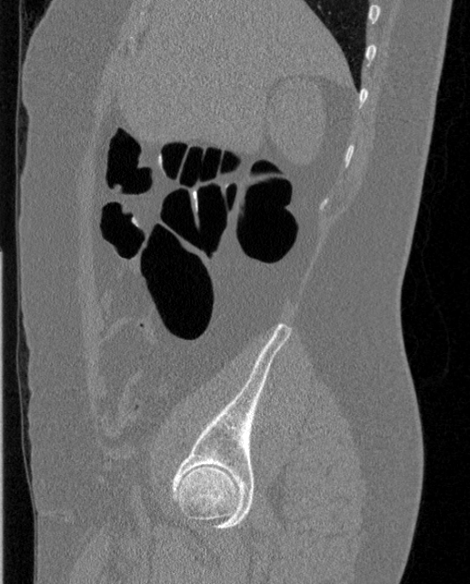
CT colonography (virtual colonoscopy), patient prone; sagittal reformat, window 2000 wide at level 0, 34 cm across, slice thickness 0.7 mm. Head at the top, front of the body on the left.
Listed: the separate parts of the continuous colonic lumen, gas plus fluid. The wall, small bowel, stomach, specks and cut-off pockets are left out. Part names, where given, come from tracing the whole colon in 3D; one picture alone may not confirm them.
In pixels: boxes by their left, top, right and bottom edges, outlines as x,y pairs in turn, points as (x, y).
The plane lies 9 cm right of the midline. The open lumen of the colon shows in 10 places.
Transverse colon at outline (110,203,119,204,123,215,131,215,130,222,143,235,143,240,139,247,130,257,120,255,118,248,104,238,100,226,103,208): 2.2 cm wide, gas-filled; some tagged residue lies along the wall. Transverse colon at outline (119,129,134,139,139,146,136,168,139,170,149,169,151,181,145,191,123,192,123,186,120,183,114,183,112,186,108,183,107,172,111,139): 2.2 cm wide, no fluid. Cecum at outline (157,224,170,232,186,252,197,256,210,281,212,304,208,322,191,339,176,335,165,325,147,279,131,265,142,259): 4.3 cm wide, a little fluid, up to 8 mm deep, fluid at (l=131, t=261, r=141, b=271). Stretch from the hepatic flexure to the cecum at outline (209,185,219,187,225,207,225,226,215,249,208,255,201,247,200,249,171,228,161,214,165,198,175,191,184,190,189,198,194,226,199,231,198,192,201,187): 2.1 cm wide, gas, with bright residue at its wall. Transverse colon at (l=162, t=144, r=186, b=178): 1.4 cm wide, gas, with bright residue at its wall. Transverse colon at (l=180, t=147, r=220, b=186): 1.5 cm wide, filled with gas. Transverse colon at (l=221, t=151, r=237, b=171): 1.0 cm wide, gas-filled, no fluid. Hepatic flexure at (l=227, t=184, r=235, b=208): 0.7 cm wide, gas only. Hepatic flexure at (l=237, t=179, r=296, b=262): 4.1 cm wide, gas-filled, no fluid. Hepatic flexure at (l=252, t=161, r=277, b=171): 0.8 cm wide, gas-filled, no fluid.